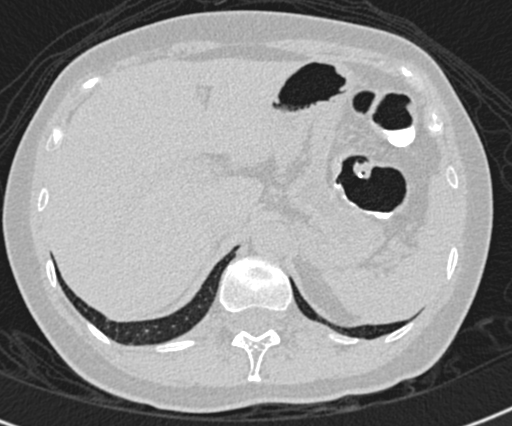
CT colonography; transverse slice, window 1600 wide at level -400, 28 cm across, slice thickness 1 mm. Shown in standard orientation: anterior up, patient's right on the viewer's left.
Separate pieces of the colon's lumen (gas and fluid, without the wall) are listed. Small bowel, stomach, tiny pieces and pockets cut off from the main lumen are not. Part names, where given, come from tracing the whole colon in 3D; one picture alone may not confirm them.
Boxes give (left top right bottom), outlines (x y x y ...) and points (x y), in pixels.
Patient supine: fluid settles along the posterior wall.
Level: about 13 cm above the top of the iliac crests. 3 separate pieces of colon lumen.
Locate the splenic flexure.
Descending colon running into the splenic flexure, on the patient's left, outline (356 156 365 158 360 162 356 158 351 166 353 174 359 179 367 180 375 167 391 168 398 171 403 178 405 189 403 197 389 216 378 217 364 212 362 207 347 196 342 183 339 180 337 182 343 162), 2.2 cm wide, about 5% fluid, tagged (900 HU), up to 5 mm deep, fluid at (363 209 394 217); splenic flexure running into the transverse colon, on the patient's left, (354 92 373 112), 0.9 cm wide, gas only; on the patient's left, (373 94 413 146), 1.7 cm wide, 30% of it is fluid, contrast-tagged, about 1400 HU, up to 12 mm deep, fluid at (382 125 413 146).